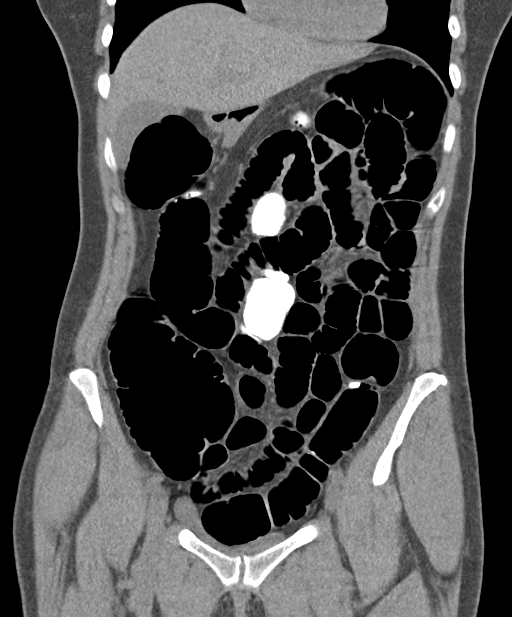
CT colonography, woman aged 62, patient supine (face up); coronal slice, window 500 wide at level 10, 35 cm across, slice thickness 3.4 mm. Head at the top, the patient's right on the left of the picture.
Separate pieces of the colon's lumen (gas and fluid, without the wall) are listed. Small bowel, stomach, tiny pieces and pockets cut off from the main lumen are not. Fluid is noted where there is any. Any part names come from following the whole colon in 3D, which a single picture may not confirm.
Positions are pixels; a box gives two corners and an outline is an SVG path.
12 separate pieces of colon lumen.
1. Cecum near the ascending colon, on the patient's right: outline M119 323L166 327L172 334L168 340L171 343L182 337L193 345L192 359L204 351L213 358L212 364L220 366V372L211 377H222L218 383L227 386L232 415L220 437H201V449L194 453L196 471L187 478L172 477L153 451L144 449L132 435L133 426L124 413L128 409L122 408L118 394L119 389L130 390L131 385L119 384L111 357L115 348L109 346Z; 6.1 cm wide.
2. Ascending colon, on the patient's right: x1=119 y1=300 x2=157 y2=317; 1.2 cm wide.
3. Hepatic flexure running into the ascending colon, on the patient's right: x1=126 y1=117 x2=210 y2=207; 4.2 cm wide.
4. Transverse colon near the hepatic flexure, on the patient's right: outline M192 199L200 200L207 214V235L198 243L207 252L208 273L201 275L209 277L211 292L204 306L192 307L189 313L194 316L213 308L231 318L232 332L219 347L205 346L188 336L152 291L163 215L171 206Z; 3.5 cm wide; gas-filled; some tagged residue lies along the wall.
5. Sigmoid colon, near the midline: x1=203 y1=496 x2=269 y2=543; 2.8 cm wide.
6. Transverse colon, near the midline: x1=243 y1=273 x2=293 y2=339; 2.8 cm wide; filled with fluid, tagged (960 HU).
7. Transverse colon, near the midline: x1=253 y1=194 x2=283 y2=233; 2.0 cm wide; filled with fluid, tagged (2620 HU).
8. Sigmoid colon, near the midline: outline M297 468L317 484V492L309 500L303 499L301 501L303 506L301 514L294 516L287 508L285 514L288 519L276 522L272 513L270 495L274 491H279L281 486L291 479L292 473Z; 1.7 cm wide.
9. Sigmoid colon, on the patient's left: outline M307 455H310L312 458H314L326 467L325 474L322 479H319L302 464L303 459Z; 0.9 cm wide.
10. Sigmoid colon, on the patient's left: outline M346 391L374 392L375 405L360 435L356 439H348L350 445L345 449L338 446L336 450L339 454L327 461L312 449V441Z; 2.4 cm wide.
11. Descending colon running into the left colic (splenic) flexure, on the patient's left: outline M387 60L407 63L412 70L423 69L439 84L444 106L434 138L426 145L412 141L409 132L413 129L405 124L416 114L415 108L398 117L387 108L382 94L380 107L372 103L371 109L363 114L353 94L349 92L347 101L335 86L340 77Z; 2.9 cm wide.
12. Junction of the sigmoid and descending colon, on the patient's left: x1=342 y1=335 x2=396 y2=384; 2.6 cm wide.